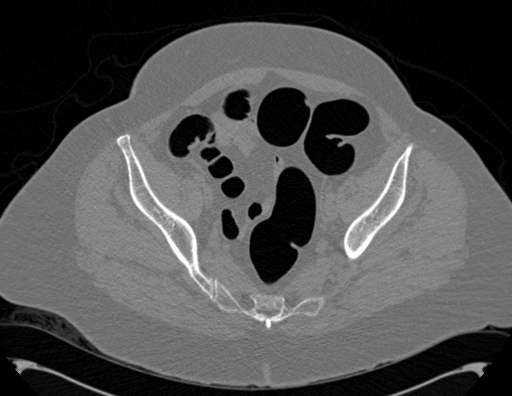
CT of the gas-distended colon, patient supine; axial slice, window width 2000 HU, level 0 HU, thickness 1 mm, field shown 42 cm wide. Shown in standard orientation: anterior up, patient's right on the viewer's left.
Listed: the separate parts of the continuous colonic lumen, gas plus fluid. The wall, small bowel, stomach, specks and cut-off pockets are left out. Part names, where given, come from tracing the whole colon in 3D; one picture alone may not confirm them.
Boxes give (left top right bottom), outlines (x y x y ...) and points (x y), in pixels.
Level: about 9 cm below the top of the iliac crests. Colon lumen: 4 pieces.
| Part | Side | Place | Width | Content |
| --- | --- | --- | --- | --- |
| cecum | near the midline | (225 91 249 119) | 1.8 cm | filled with gas |
| sigmoid colon near the rectum | on the patient's left | outline (290 167 300 170 310 183 314 196 312 229 304 244 288 243 296 250 295 260 277 279 266 282 250 255 251 235 259 223 272 215 279 177) | 3.5 cm | gas-filled, no fluid |
| sigmoid colon | on the patient's left | (257 88 309 145) | 4.0 cm | filled with gas |
| sigmoid colon | on the patient's left | outline (341 99 361 106 368 120 357 133 324 135 329 140 340 139 336 144 339 148 348 144 353 149 350 165 340 173 328 174 312 162 305 151 304 142 315 109 322 103) | 2.8 cm | no fluid |
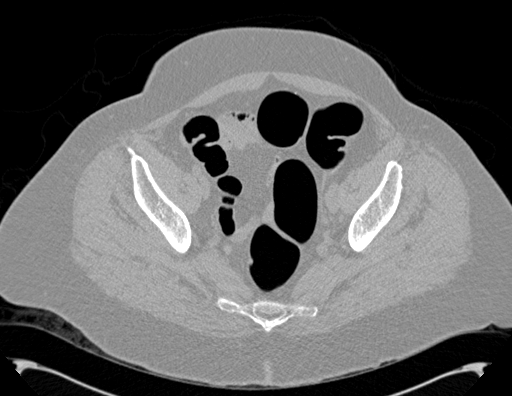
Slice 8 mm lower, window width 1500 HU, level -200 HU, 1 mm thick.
4 separate pieces of colon lumen.
| Part | Side | Place | Width | Content |
| --- | --- | --- | --- | --- |
| upper rectum or lowest sigmoid colon | near the midline | (250 225 299 289) | 3.6 cm | no fluid |
| sigmoid colon | on the patient's left | (257 92 307 146) | 4.0 cm | filled with gas |
| sigmoid colon near the rectum | on the patient's left | (274 160 316 242) | 3.5 cm | no fluid |
| sigmoid colon | on the patient's left | outline (337 103 354 106 360 111 362 119 358 130 354 133 326 136 328 140 344 141 344 144 336 149 343 153 342 157 335 165 326 168 312 158 307 149 306 138 314 114) | 2.6 cm | filled with gas |
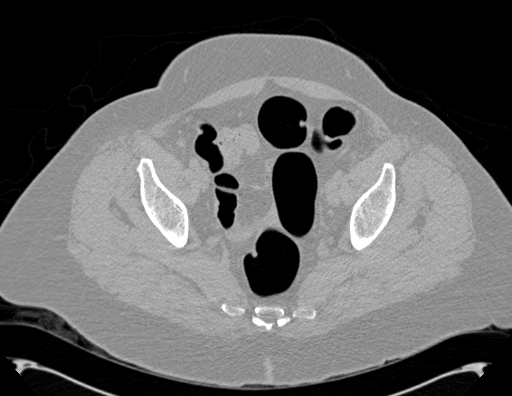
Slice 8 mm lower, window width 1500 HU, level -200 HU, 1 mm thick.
Colon lumen: 6 pieces.
| Part | Side | Place | Width | Content |
| --- | --- | --- | --- | --- |
| rectum near the sigmoid colon | - | (244 231 298 295) | 3.5 cm | no fluid |
| sigmoid colon | on the patient's left | (258 96 306 147) | 3.3 cm | no fluid |
| sigmoid colon near the rectum | on the patient's left | (273 152 316 235) | 3.6 cm | filled with gas |
| sigmoid colon | on the patient's left | (312 135 320 149) | 0.6 cm | gas-filled, no fluid |
| sigmoid colon | on the patient's left | (323 107 354 136) | 2.2 cm | gas only |
| sigmoid colon | on the patient's left | (327 140 341 148) | 0.6 cm | filled with gas |